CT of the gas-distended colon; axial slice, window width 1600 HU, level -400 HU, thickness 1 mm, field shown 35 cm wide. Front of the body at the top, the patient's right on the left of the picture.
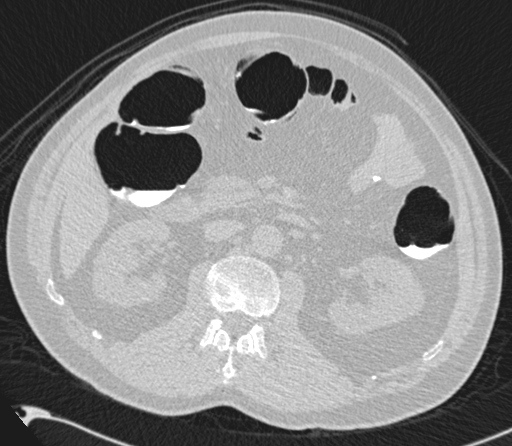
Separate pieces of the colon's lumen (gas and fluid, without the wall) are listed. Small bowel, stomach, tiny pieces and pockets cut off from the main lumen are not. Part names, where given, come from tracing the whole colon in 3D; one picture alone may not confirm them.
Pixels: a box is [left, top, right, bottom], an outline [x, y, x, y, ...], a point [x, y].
Patient supine: fluid settles along the back wall.
Height: about 10 cm above the top of the iliac crests. Colon lumen: 4 pieces.
1. Hepatic flexure running into the ascending colon, on the patient's right: [95, 123, 201, 206]; 4.1 cm wide; about 10% fluid, tagged (1020 HU), up to 13 mm deep, fluid at [110, 186, 128, 199] and [134, 188, 174, 206].
2. Transverse colon near the hepatic flexure, on the patient's right: [119, 71, 204, 125]; 3.7 cm wide; gas, with bright residue at its wall.
3. Transverse colon, near the midline: [236, 52, 305, 123]; 3.8 cm wide; almost all gas.
4. Descending colon, on the patient's left: [394, 187, 453, 258]; 3.6 cm wide; fluid fills about 15%, tagged bright, near 1020 HU, up to 11 mm deep, fluid at [400, 243, 447, 258].